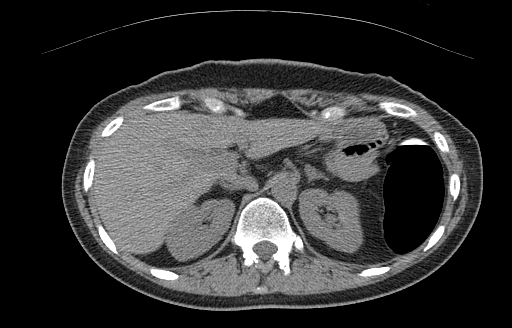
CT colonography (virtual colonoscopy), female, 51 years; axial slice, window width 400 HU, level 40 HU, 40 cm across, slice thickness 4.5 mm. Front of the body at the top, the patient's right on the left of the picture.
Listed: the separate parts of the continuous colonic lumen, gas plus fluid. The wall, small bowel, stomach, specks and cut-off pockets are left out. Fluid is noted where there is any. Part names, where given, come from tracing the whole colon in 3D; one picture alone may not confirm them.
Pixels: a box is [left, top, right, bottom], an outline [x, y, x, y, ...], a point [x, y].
The fluid lies against the front wall of the bowel, so the patient is prone.
Level: about 17 cm above the top of the iliac crests. Colon lumen: one piece.
1. Left colic (splenic) flexure, on the patient's left: [384, 139, 442, 252]; 4.6 cm wide; a little fluid, tagged (350 HU), up to 6 mm deep, fluid at [402, 139, 427, 146].